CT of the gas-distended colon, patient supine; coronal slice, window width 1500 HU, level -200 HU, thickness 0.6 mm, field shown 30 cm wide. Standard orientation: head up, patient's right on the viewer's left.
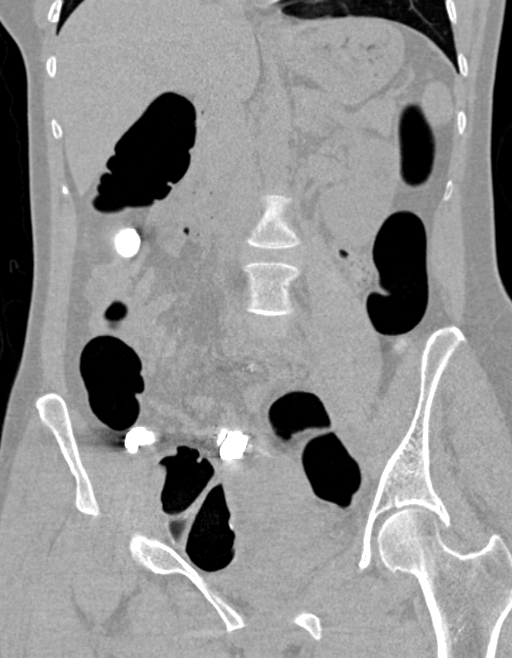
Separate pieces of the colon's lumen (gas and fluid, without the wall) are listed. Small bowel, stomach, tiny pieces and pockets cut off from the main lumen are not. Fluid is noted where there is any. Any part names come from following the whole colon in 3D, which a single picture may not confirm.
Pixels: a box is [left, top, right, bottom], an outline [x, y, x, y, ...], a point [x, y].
The open lumen of the colon shows in 12 places.
| Part | Side | Place | Width | Content |
| --- | --- | --- | --- | --- |
| loop of colon | on the patient's right | [80, 336, 143, 429] | 3.4 cm | gas |
| loop of colon | on the patient's right | outline [166, 93, 177, 94, 193, 106, 194, 138, 187, 150, 186, 170, 176, 182, 167, 181, 170, 189, 165, 196, 153, 198, 150, 204, 124, 205, 112, 211, 98, 209, 94, 204, 100, 194, 98, 187, 105, 173, 112, 174, 107, 164, 116, 155, 117, 143, 152, 102] | 3.9 cm | gas |
| loop of colon | on the patient's right | [106, 303, 125, 320] | 0.9 cm | gas |
| loop of colon | on the patient's right | [114, 229, 139, 257] | 1.4 cm | filled with fluid, contrast-tagged, about 2330 HU |
| loop of colon | on the patient's right | outline [135, 427, 143, 427, 144, 429, 149, 431, 152, 435, 152, 441, 150, 443, 140, 444, 136, 451, 131, 452, 125, 445, 125, 438, 124, 437, 123, 439, 122, 437, 123, 435, 125, 437] | 1.0 cm | fluid-filled, almost no gas, contrast-tagged, about 3070 HU |
| loop of colon | on the patient's right | outline [178, 446, 197, 450, 196, 462, 200, 463, 205, 459, 213, 471, 200, 492, 185, 508, 168, 512, 164, 510, 161, 499, 167, 467, 160, 461, 165, 457, 177, 455] | 2.2 cm | gas |
| loop of colon | on the patient's right | [186, 485, 233, 571] | 2.6 cm | gas |
| loop of colon | near the midline | [217, 429, 248, 460] | 1.6 cm | fluid-filled, almost no gas, tagged (3070 HU) |
| loop of colon | near the midline | [270, 392, 329, 439] | 2.2 cm | gas |
| loop of colon | on the patient's left | [303, 433, 359, 505] | 2.9 cm | gas |
| loop of colon | on the patient's left | [367, 213, 427, 333] | 3.0 cm | gas |
| loop of colon | on the patient's left | [401, 106, 433, 183] | 1.9 cm | gas |